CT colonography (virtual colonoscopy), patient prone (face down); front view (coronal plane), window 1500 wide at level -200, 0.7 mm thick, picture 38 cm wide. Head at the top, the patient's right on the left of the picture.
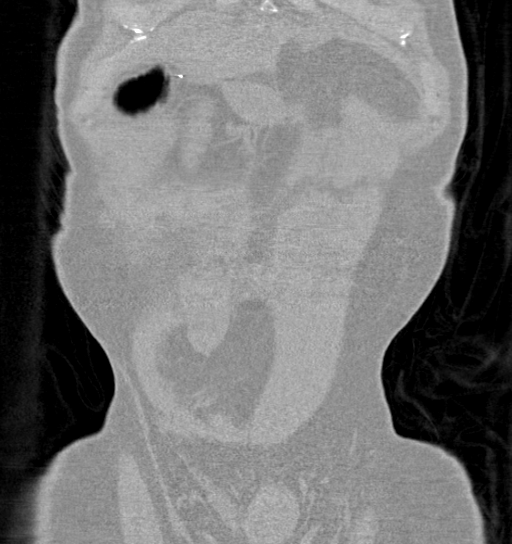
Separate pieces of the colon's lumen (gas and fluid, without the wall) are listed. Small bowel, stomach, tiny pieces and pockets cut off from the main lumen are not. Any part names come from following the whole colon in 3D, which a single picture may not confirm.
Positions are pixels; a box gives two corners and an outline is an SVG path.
Colon lumen: one piece.
1. Transverse colon running into the hepatic flexure, on the patient's right: x1=117 y1=71 x2=163 y2=112; 2.2 cm wide; no fluid.